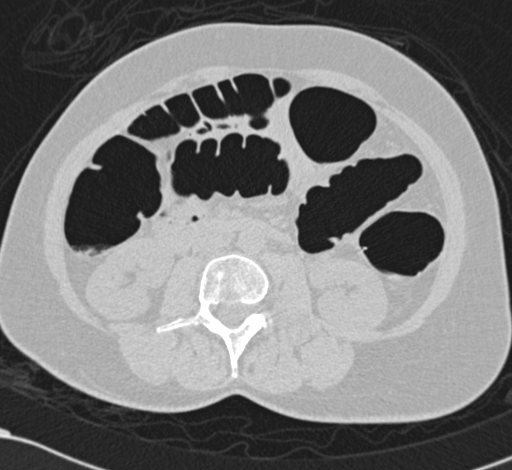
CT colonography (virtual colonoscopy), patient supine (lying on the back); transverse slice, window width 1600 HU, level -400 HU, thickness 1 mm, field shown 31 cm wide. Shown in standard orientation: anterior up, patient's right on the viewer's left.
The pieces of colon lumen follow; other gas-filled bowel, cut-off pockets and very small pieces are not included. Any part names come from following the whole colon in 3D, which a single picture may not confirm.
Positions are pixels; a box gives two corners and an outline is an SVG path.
Level: about 4 cm above the top of the iliac crests. 8 separate pieces of colon lumen.
1. Loop of colon, on the patient's right: x1=65 y1=136 x2=160 y2=249; 4.2 cm wide; gas only.
2. Loop of colon, on the patient's right: outline M183 94L189 97L198 115V119L192 125L187 126L178 123L176 132L149 139L129 132L128 129L133 122L141 115L146 116V112L155 106H159L170 115L166 101Z; 1.6 cm wide; gas only.
3. Loop of colon, across the midline: x1=172 y1=134 x2=288 y2=198; 2.8 cm wide; filled with gas.
4. Loop of colon, near the midline: outline M245 74L260 75L267 80L273 99L261 113L266 121L264 126L253 127L250 122L254 117L247 112L229 113L222 117H210L202 112L193 96L195 90L212 86L224 104L225 98L218 84L228 80L237 93L234 78Z; 2.1 cm wide; no fluid.
5. Loop of colon, on the patient's left: x1=274 y1=79 x2=289 y2=95; 0.8 cm wide; filled with gas.
6. Loop of colon, on the patient's left: x1=290 y1=87 x2=375 y2=161; 4.3 cm wide; no fluid.
7. Loop of colon, on the patient's left: outline M402 155H410L420 164V174L414 181L352 231L340 237L329 236L331 247L315 252L301 247L297 220L310 189L328 188L332 176L348 166L355 167L361 160Z; 3.1 cm wide; gas only.
8. Loop of colon, on the patient's left: x1=360 y1=212 x2=443 y2=275; 3.7 cm wide; gas only.